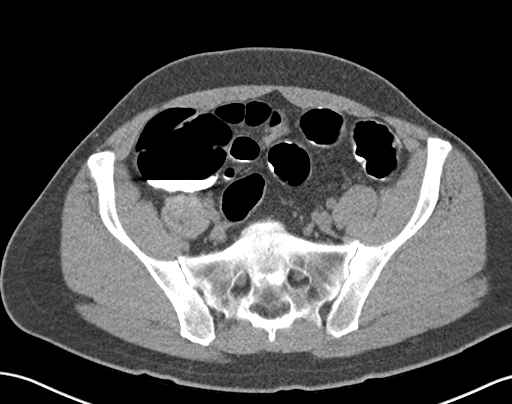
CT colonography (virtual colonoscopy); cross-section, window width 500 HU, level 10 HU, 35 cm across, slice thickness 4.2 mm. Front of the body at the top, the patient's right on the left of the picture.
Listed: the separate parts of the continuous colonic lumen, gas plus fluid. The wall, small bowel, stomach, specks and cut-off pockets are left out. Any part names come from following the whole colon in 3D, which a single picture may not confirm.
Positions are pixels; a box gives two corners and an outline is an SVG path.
Position: supine (lying on the back), as the fluid layers on the back side.
Level: about 6 cm below the top of the iliac crests. Colon lumen: 5 pieces.
1. Cecum, on the patient's right: x1=138 y1=109 x2=230 y2=190; 4.0 cm wide; fluid fills about 15%, tagged (870 HU), up to 14 mm deep, fluid at x1=146 y1=171 x2=216 y2=190.
2. Sigmoid colon, near the midline: x1=223 y1=175 x2=262 y2=219; 2.0 cm wide; gas only.
3. Sigmoid colon, on the patient's left: x1=269 y1=144 x2=308 y2=182; 2.1 cm wide; gas-filled; some tagged residue lies along the wall.
4. Sigmoid colon, on the patient's left: x1=302 y1=110 x2=341 y2=142; 2.2 cm wide; no fluid.
5. Sigmoid-descending junction, on the patient's left: x1=355 y1=122 x2=394 y2=176; 2.2 cm wide; gas, with bright residue at its wall.